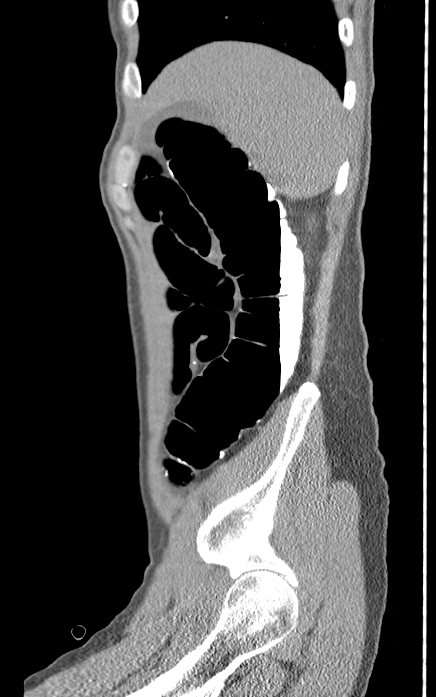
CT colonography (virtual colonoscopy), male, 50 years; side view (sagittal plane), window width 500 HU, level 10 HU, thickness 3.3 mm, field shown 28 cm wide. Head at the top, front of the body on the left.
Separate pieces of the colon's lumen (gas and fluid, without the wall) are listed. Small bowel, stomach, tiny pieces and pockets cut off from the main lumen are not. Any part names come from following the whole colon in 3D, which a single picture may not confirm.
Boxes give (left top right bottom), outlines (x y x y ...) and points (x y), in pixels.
The fluid lies against the back wall of the bowel, so the patient is supine (face up).
The plane lies 10 cm right of the midline. Colon lumen: 2 pieces.
| Part | Place | Width | Content |
| --- | --- | --- | --- |
| ascending colon near the hepatic flexure | outline (169 120 212 129 230 150 241 152 247 169 273 189 272 201 266 202 282 205 302 257 291 373 260 416 225 446 216 444 217 455 203 466 168 448 172 424 208 440 177 416 178 408 214 361 233 363 225 354 236 339 266 348 237 335 241 315 266 316 247 309 244 301 266 297 244 295 239 279 248 273 234 274 224 266 229 253 175 176 174 155 165 153 172 134 158 142 158 130) | 4.4 cm | about 15% fluid, tagged bright, near 1310 HU, fluid at (265 184 274 201) and (263 202 302 390) |
| upper cecum or lowest ascending colon | (168 462 187 480) | 0.8 cm | gas only |